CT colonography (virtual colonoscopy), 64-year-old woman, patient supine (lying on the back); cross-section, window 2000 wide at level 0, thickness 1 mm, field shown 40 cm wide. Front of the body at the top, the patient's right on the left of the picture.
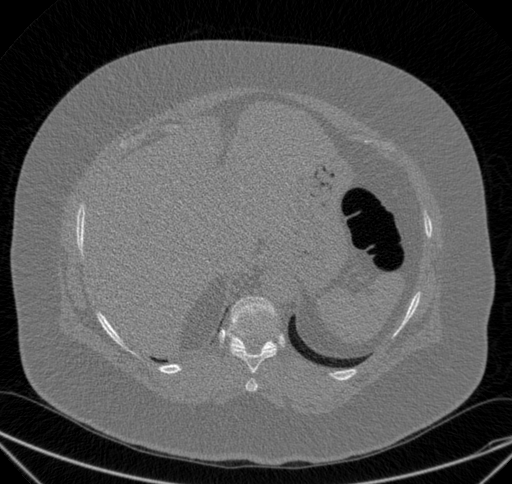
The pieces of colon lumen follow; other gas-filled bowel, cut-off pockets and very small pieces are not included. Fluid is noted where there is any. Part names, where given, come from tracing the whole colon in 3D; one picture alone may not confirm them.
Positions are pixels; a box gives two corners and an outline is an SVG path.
Level: about 18 cm above the top of the iliac crests. Colon lumen: one piece.
Colon, on the patient's left, at outline M357 188L370 193L392 215L399 237L397 244L402 250L401 262L393 269H386L375 263L377 254L368 252L375 247V243L364 248L354 244L347 221L362 210L345 214L343 199L350 190Z: 2.8 cm wide.